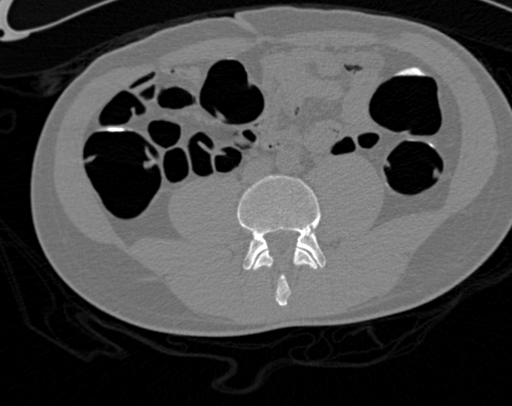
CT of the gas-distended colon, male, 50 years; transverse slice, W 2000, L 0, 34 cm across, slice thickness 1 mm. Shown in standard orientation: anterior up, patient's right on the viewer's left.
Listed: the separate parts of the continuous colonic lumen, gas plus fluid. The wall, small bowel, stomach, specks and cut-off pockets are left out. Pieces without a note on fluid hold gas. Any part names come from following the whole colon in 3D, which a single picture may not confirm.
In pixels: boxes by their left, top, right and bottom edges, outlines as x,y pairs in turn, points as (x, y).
The fluid lies against the front wall of the bowel, so the patient is prone (face down).
The slice lies about 2 cm above the top of the iliac crests. The open lumen of the colon shows in 4 places.
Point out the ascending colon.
On the patient's right, (l=84, t=132, r=160, b=218), 3.5 cm wide, gas-filled; some tagged residue lies along the wall.
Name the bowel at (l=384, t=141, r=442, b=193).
Descending colon, 2.8 cm wide.
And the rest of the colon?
Transverse colon, on the patient's right, (l=200, t=60, r=263, b=123), 2.8 cm wide.
Transverse colon, on the patient's left, (l=370, t=68, r=440, b=134), 3.7 cm wide, fluid fills about 5%, contrast-tagged, about 810 HU, up to 6 mm deep, fluid at (l=395, t=68, r=427, b=76).
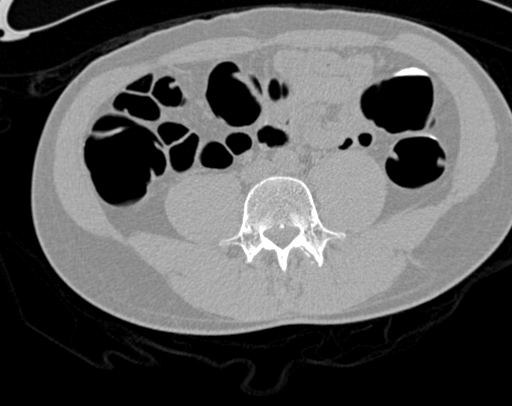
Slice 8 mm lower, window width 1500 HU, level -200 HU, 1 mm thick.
The open lumen of the colon shows in 5 places.
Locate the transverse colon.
On the patient's right, outline (225,62,236,66,237,70,230,74,231,77,246,87,259,106,258,115,249,124,230,124,223,117,215,114,208,101,206,94,210,75,219,64), 2.6 cm wide; near the midline, (l=269, t=80, r=280, b=98), 0.7 cm wide; on the patient's left, (l=361, t=68, r=432, b=132), 3.5 cm wide, 5% of it is fluid, contrast-tagged, about 820 HU, up to 7 mm deep, fluid at (l=393, t=68, r=427, b=77).
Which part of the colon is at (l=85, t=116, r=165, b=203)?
Ascending colon, 3.9 cm wide.
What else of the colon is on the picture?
Descending colon, on the patient's left, (l=386, t=137, r=444, b=187), 2.5 cm wide.
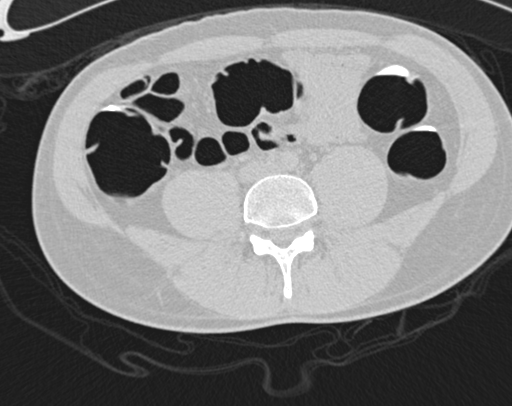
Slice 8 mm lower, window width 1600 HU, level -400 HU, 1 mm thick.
Colon lumen: 4 pieces.
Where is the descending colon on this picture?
On the patient's left, (l=388, t=126, r=445, b=178), 2.9 cm wide, about 5% fluid, tagged (790 HU), up to 4 mm deep, fluid at (l=416, t=126, r=435, b=131).
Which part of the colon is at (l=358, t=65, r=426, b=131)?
Transverse colon, 3.2 cm wide, about 10% fluid, contrast-tagged, about 810 HU, fluid at (l=377, t=65, r=413, b=80).
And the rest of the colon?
Ascending colon, on the patient's right, (l=86, t=112, r=169, b=195), 4.3 cm wide, gas-filled; some tagged residue lies along the wall.
Transverse colon, near the midline, (l=212, t=59, r=292, b=125), 3.0 cm wide.